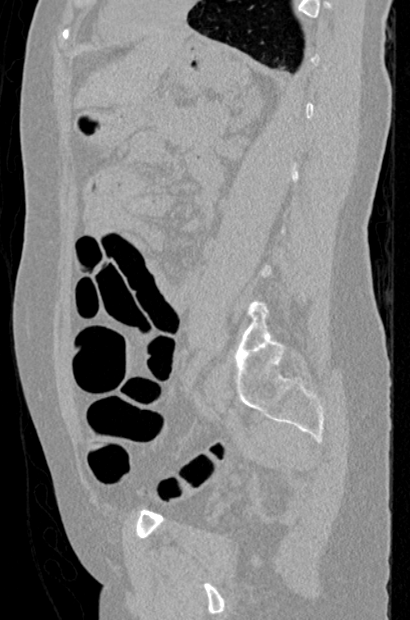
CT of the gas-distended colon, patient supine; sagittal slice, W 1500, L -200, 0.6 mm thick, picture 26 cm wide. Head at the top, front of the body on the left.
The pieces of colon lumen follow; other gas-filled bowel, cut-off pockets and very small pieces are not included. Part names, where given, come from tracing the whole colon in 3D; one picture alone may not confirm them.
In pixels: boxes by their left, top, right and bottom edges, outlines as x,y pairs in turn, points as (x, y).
The plane lies 4 cm left of the midline. 5 separate pieces of colon lumen.
1. Transverse colon: (l=73, t=327, r=124, b=392); 3.2 cm wide; gas only.
2. Sigmoid colon: (l=87, t=396, r=162, b=441); 2.3 cm wide; gas-filled, no fluid.
3. Sigmoid colon: (l=88, t=445, r=128, b=482); 2.1 cm wide; gas only.
4. Sigmoid colon: (l=158, t=478, r=180, b=500); 1.1 cm wide; no fluid.
5. Sigmoid colon: outline (200,455,203,455,210,461,212,469,208,476,202,482,199,483,197,486,194,486,186,478,181,476,180,471,184,466,188,465,191,461,196,459); 1.4 cm wide; gas only.